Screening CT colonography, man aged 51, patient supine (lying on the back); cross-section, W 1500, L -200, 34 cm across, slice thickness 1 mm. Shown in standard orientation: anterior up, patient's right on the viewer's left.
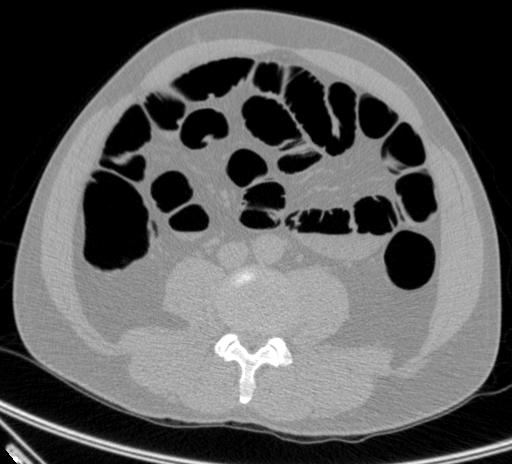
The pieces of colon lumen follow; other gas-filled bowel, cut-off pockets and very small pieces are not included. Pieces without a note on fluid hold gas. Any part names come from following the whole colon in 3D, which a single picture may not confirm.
Pixels: a box is [left, top, right, bottom], an outline [x, y, x, y, ...], a point [x, y].
Height: about 2 cm above the top of the iliac crests. The open lumen of the colon shows in 2 places.
Ascending colon, on the patient's right, at [84, 171, 147, 268]: 4.1 cm wide. Descending colon, on the patient's left, at [385, 231, 434, 288]: 3.2 cm wide.